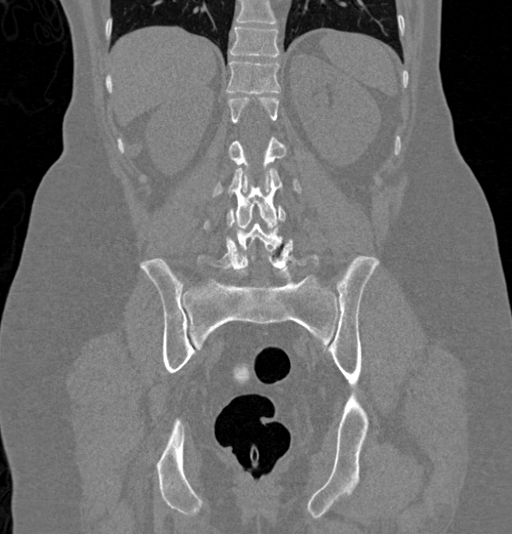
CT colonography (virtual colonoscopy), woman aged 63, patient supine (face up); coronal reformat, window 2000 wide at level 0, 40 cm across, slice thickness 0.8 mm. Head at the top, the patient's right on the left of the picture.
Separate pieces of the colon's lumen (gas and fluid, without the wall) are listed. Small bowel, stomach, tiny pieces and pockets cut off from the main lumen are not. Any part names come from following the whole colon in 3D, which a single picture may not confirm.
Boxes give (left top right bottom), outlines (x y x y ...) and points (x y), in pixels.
The open lumen of the colon shows in 2 places.
1. Rectum, near the midline: outline (248 395 266 398 272 404 272 416 261 415 258 418 261 424 280 423 289 434 287 449 275 460 269 472 259 477 252 475 252 471 258 468 260 455 254 443 249 448 251 466 245 469 233 447 220 444 215 434 215 423 223 409 234 399); 3.3 cm wide; no fluid.
2. Sigmoid colon, near the midline: (255 347 289 382); 2.5 cm wide; no fluid.